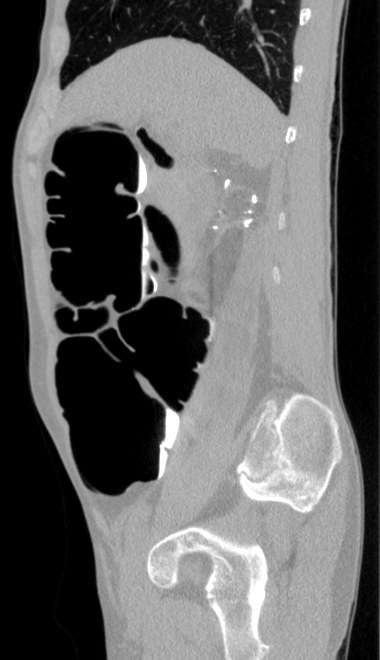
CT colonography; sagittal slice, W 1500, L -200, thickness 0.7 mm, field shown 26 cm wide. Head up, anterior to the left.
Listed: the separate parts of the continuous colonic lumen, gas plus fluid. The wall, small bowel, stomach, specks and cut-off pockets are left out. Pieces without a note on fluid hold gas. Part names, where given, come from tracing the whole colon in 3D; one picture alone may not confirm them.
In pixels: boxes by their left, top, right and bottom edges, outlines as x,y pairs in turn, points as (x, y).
Patient supine: fluid settles along the posterior wall.
The plane lies 5 cm right of the midline. Colon lumen: 2 pieces.
| Part | Place | Width | Content |
| --- | --- | --- | --- |
| transverse colon | (l=45, t=129, r=148, b=311) | 4.9 cm | 5% of it is fluid, tagged bright, near 1000 HU, up to 8 mm deep, fluid at (l=135, t=153, r=146, b=194) and (l=140, t=228, r=148, b=263) |
| cecum near the ascending colon | outline (155,297,178,303,184,319,188,318,188,308,198,312,207,324,213,322,213,334,202,338,204,355,191,369,196,378,189,395,185,400,177,399,182,406,179,410,167,403,140,371,133,370,145,395,175,419,184,448,164,463,160,478,135,480,122,492,108,494,88,487,79,471,70,425,58,396,57,352,67,338,92,337,120,363,99,335,113,329,125,347,135,352,121,334,119,319) | 6.5 cm | about 5% fluid, tagged bright, near 910 HU, up to 20 mm deep, fluid at (l=208, t=321, r=213, b=335) and (l=156, t=411, r=184, b=478) |